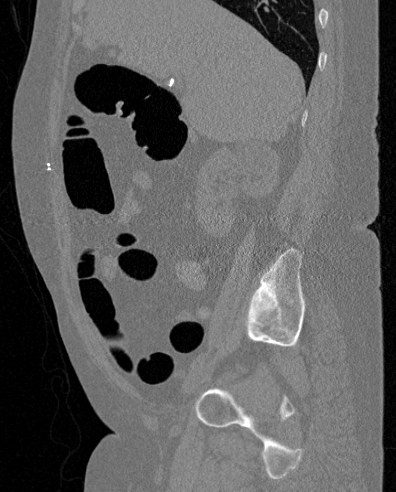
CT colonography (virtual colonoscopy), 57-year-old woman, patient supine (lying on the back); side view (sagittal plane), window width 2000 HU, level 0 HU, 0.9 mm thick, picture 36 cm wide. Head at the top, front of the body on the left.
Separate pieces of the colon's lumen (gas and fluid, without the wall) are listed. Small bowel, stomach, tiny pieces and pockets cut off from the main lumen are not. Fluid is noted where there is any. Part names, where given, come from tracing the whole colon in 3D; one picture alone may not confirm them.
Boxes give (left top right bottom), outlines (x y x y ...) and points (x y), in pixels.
The plane lies 7 cm right of the midline. The open lumen of the colon shows in 6 places.
1. Transverse colon: (63 138 113 213); 3.9 cm wide.
2. Transverse colon: (67 116 82 125); 0.9 cm wide.
3. Transverse colon: (67 128 88 136); 0.7 cm wide.
4. Transverse colon: outline (98 64 130 69 174 96 180 107 177 118 186 126 186 139 174 157 156 160 147 153 146 144 138 145 137 131 132 127 136 113 132 109 122 116 122 99 116 101 112 114 94 112 81 102 75 92 76 79); 3.9 cm wide; gas, with bright residue at its wall.
5. Ascending colon near the cecum: (118 234 135 245); 1.0 cm wide.
6. Cecum near the ascending colon: (119 249 156 279); 2.5 cm wide.